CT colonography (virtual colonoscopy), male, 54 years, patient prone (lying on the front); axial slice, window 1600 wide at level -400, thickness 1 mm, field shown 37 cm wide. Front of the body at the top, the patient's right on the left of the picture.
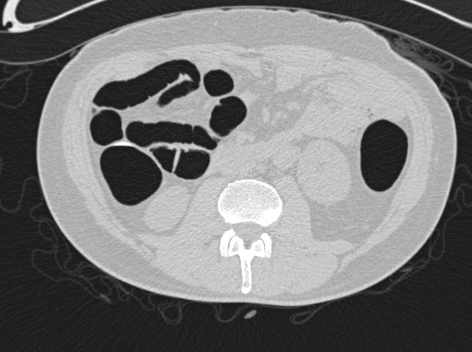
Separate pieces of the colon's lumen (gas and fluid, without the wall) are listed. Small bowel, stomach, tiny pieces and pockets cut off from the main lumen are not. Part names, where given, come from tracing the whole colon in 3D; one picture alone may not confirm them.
Boxes give (left top right bottom), outlines (x y x y ...) and points (x y), in pixels.
The slice lies about 6 cm above the iliac crests. 2 separate pieces of colon lumen.
1. Colon, on the patient's right: (101 146 161 204); 3.9 cm wide; gas-filled; some tagged residue lies along the wall.
2. Colon, on the patient's left: (361 120 406 190); 3.5 cm wide; filled with gas.
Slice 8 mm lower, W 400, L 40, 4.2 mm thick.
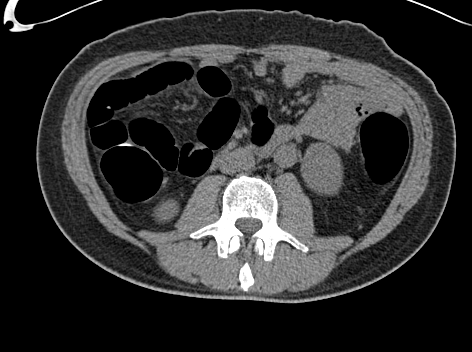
The open lumen of the colon shows in 2 places.
1. Colon, on the patient's right: (102 148 161 200); 3.5 cm wide; no fluid.
2. Colon, on the patient's left: (361 114 406 180); 3.5 cm wide; gas-filled, no fluid.
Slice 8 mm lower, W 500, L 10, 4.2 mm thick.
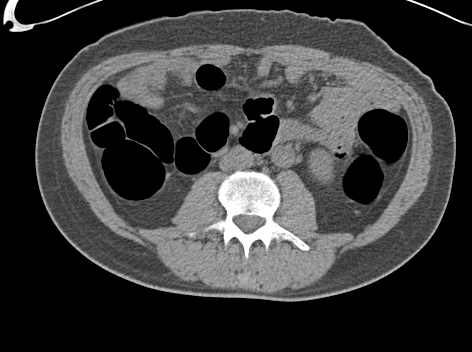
Colon lumen: 3 pieces.
1. Colon, on the patient's right: (103 141 163 198); 3.9 cm wide; gas-filled, no fluid.
2. Colon, on the patient's left: (345 159 380 200); 2.6 cm wide; filled with gas.
3. Colon, on the patient's left: (359 110 406 158); 3.0 cm wide; gas only.